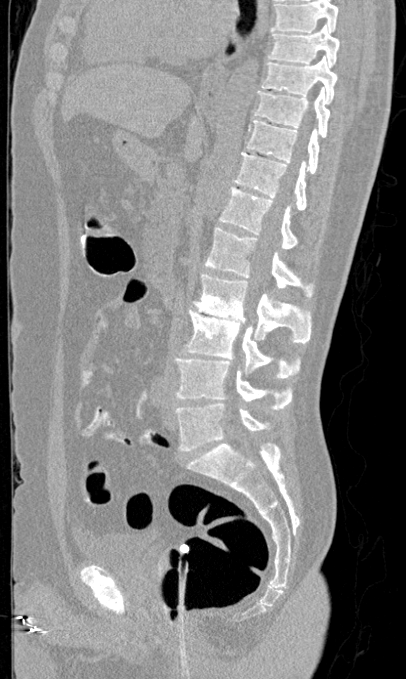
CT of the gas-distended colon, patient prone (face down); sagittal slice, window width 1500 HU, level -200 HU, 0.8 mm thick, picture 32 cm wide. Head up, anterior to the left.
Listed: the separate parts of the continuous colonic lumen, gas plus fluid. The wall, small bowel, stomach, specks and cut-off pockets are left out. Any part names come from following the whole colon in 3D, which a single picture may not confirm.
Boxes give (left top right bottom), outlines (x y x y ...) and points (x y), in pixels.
The plane lies in the midline. Colon lumen: 7 pieces.
1. Transverse colon: (81 234 134 273); 2.8 cm wide; 10% of it is fluid, tagged bright, near 430 HU, up to 6 mm deep, fluid at (81 234 88 255).
2. Sigmoid colon: (87 473 109 503); 1.2 cm wide; gas-filled, no fluid.
3. Sigmoid colon: (127 494 151 528); 2.0 cm wide; gas only.
4. Rectum: (163 568 177 608); 1.2 cm wide; gas-filled; some tagged residue lies along the wall.
5. Upper rectum or lowest sigmoid colon: outline (180 485 197 486 225 499 242 511 243 515 239 513 220 516 204 523 205 515 211 504 208 502 197 513 192 525 184 524 173 516 169 508 171 493); 2.6 cm wide; gas only.
6. Rectum: (170 550 179 566); 0.6 cm wide; gas-filled, no fluid.
7. Rectum near the sigmoid colon: (182 519 267 609); 4.4 cm wide; gas-filled; some tagged residue lies along the wall.